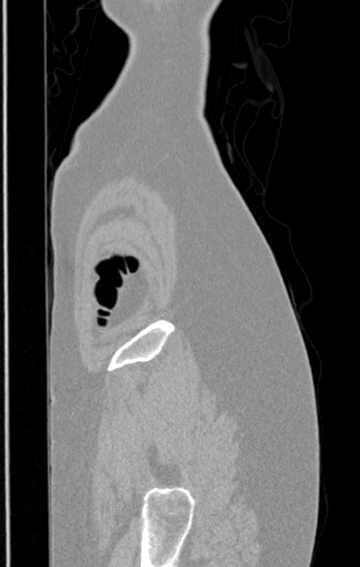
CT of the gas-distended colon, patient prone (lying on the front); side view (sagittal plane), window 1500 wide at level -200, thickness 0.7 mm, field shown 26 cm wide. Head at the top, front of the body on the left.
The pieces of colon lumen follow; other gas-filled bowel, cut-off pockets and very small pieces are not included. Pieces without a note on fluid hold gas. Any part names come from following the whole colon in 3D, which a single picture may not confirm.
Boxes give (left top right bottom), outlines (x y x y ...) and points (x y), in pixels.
The plane lies 13 cm left of the midline. Colon lumen: 2 pieces.
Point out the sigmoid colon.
Outline (115 256 123 259 125 273 120 268 117 269 121 282 119 286 115 287 115 301 113 306 109 308 100 304 95 292 97 282 101 278 96 267 101 261 108 260), 1.5 cm wide; sigmoid colon near the descending colon, (125 257 137 271), 0.7 cm wide.